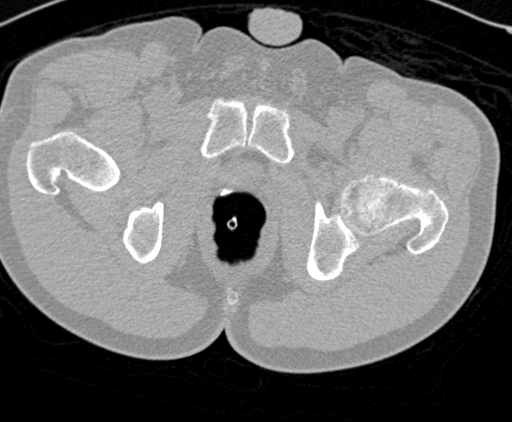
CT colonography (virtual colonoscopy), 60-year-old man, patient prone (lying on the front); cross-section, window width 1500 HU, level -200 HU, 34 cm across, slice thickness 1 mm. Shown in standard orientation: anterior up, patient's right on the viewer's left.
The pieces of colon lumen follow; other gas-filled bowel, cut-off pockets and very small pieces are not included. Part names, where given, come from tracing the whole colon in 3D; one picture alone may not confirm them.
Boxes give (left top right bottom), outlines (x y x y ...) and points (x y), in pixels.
Height: about 18 cm below the top of the iliac crests. One piece of colon lumen.
1. Rectum, near the midline: (213 190 264 262); 3.1 cm wide; under 5% fluid, tagged bright, near 720 HU, up to 5 mm deep, fluid at (219 190 230 196).